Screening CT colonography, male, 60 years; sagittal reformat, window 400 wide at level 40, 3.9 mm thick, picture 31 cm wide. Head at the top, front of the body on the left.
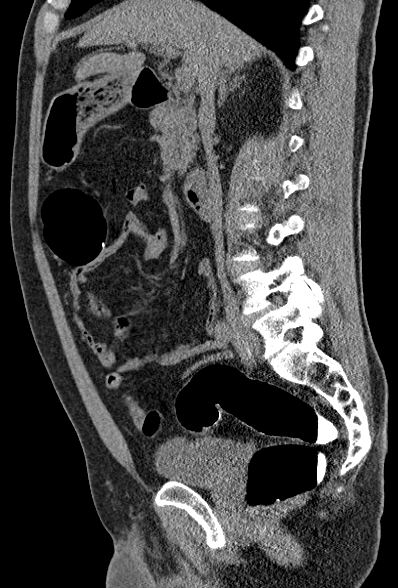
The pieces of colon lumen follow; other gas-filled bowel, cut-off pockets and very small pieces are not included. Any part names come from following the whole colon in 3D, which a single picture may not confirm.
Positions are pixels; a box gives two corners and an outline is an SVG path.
Patient supine: fluid settles along the back wall.
The plane lies 3 cm right of the midline. 3 separate pieces of colon lumen.
1. Transverse colon: x1=43 y1=191 x2=105 y2=263; 3.8 cm wide; filled with gas.
2. Sigmoid colon near the rectum: outline M214 366L231 368L248 381L287 393L329 422L335 436L327 442H311L299 435L268 433L217 401L212 405L217 414L211 424H201L197 429L186 426L177 413V398L200 371Z; 3.5 cm wide; about 5% fluid, contrast-tagged, about 1560 HU, up to 16 mm deep, fluid at x1=315 y1=413 x2=335 y2=442.
3. Rectum: x1=247 y1=447 x2=324 y2=502; 3.7 cm wide; 5% of it is fluid, tagged bright, near 1190 HU, up to 9 mm deep, fluid at x1=314 y1=454 x2=324 y2=481.